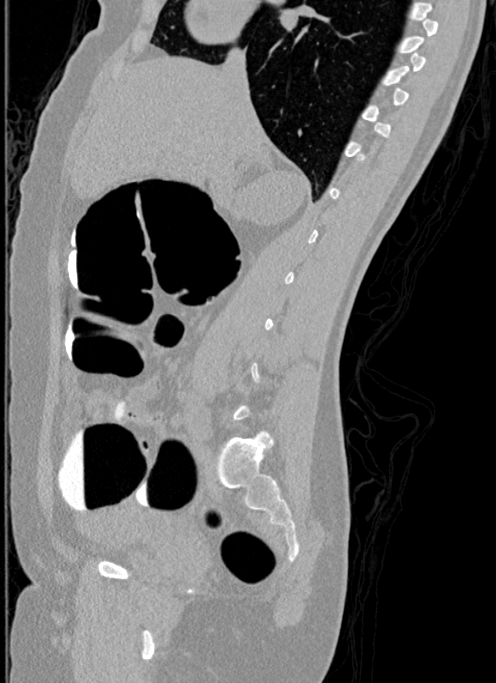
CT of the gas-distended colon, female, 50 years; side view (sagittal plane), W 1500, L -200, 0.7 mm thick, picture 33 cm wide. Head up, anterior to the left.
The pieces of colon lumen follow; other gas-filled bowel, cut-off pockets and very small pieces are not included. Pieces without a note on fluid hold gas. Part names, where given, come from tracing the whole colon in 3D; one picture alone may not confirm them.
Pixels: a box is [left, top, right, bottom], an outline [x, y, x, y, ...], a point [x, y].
The fluid lies against the front wall of the bowel, so the patient is prone (lying on the front).
The plane lies 3 cm right of the midline. Colon lumen: 6 pieces.
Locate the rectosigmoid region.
[207, 514, 218, 526], 0.7 cm wide; [222, 532, 274, 583], 2.8 cm wide.
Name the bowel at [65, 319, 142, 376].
Transverse colon, 2.5 cm wide, 10% of it is fluid, tagged (1160 HU), up to 8 mm deep, fluid at [65, 328, 76, 357].
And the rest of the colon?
Cecum, [58, 424, 145, 509], 5.2 cm wide, fluid fills about 30%, tagged bright, near 570 HU, up to 21 mm deep, fluid at [58, 430, 88, 509].
Transverse colon running into the hepatic flexure, [68, 180, 239, 323], 5.2 cm wide, under 5% fluid, tagged (1320 HU), up to 7 mm deep, fluid at [68, 231, 78, 288].
Sigmoid colon, [135, 441, 195, 508], 3.1 cm wide, about 10% fluid, tagged (760 HU), up to 11 mm deep, fluid at [135, 485, 150, 507].